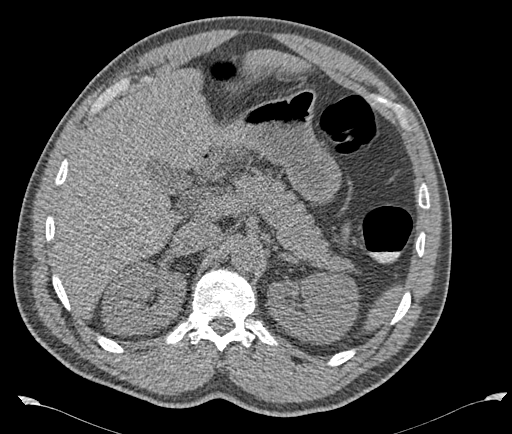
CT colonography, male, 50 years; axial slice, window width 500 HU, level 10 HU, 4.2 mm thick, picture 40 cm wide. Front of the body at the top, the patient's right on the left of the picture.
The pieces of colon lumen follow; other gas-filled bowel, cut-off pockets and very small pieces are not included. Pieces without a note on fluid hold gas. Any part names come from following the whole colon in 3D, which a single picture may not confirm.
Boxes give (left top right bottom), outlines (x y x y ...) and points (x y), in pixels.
The fluid lies against the posterior wall of the bowel, so the patient is supine.
Level: about 13 cm above the top of the iliac crests. The open lumen of the colon shows in 3 places.
Transverse colon, on the patient's left, at outline (352 96 360 98 368 106 372 114 373 132 366 140 364 138 360 139 357 136 358 132 356 130 361 125 359 123 337 131 329 131 323 126 322 119 327 109): 2.2 cm wide. Transverse colon near the left colic (splenic) flexure, on the patient's left, at (338 144 356 151): 0.6 cm wide. Descending colon near the left colic (splenic) flexure, on the patient's left, at (364 207 411 260): 3.4 cm wide, about 15% fluid, near 180 HU, up to 9 mm deep, fluid at (370 250 400 260).